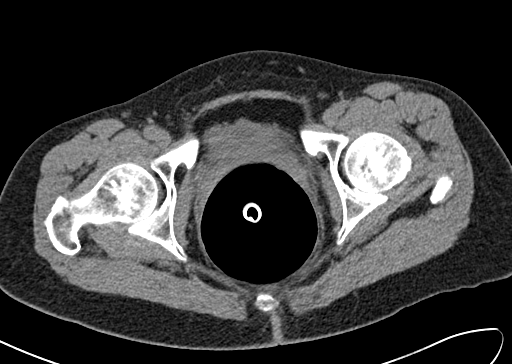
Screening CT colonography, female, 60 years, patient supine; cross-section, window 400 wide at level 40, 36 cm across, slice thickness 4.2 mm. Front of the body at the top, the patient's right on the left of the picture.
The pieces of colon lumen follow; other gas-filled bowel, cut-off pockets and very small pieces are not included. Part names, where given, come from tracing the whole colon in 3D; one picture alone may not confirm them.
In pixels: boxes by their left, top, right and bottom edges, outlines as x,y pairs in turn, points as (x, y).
Level: about 14 cm below the top of the iliac crests. Colon lumen: one piece.
1. Rectum near the sigmoid colon, near the midline: (l=202, t=166, r=316, b=280) (without the non-lumen island at outline (248,199,253,199,263,209,262,218,256,225,247,222,240,215,240,209)); 4.1 cm wide; gas-filled; some tagged residue lies along the wall.